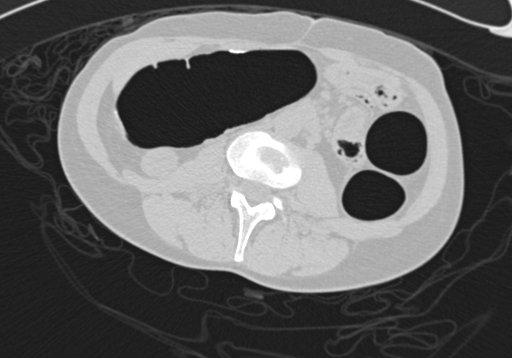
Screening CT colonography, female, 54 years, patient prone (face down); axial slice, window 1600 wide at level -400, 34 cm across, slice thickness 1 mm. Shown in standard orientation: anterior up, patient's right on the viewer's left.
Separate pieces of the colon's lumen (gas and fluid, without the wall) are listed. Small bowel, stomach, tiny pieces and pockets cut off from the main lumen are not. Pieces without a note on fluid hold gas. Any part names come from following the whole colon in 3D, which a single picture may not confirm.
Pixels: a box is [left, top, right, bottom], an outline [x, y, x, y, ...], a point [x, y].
Height: about 4 cm above the top of the iliac crests. Colon lumen: 3 pieces.
Transverse colon running into the right colic (hepatic) flexure, across the midline, at [117, 50, 315, 147]: 5.2 cm wide, gas-filled; some tagged residue lies along the wall. Descending colon, on the patient's left, at [343, 171, 404, 219]: 3.2 cm wide. Transverse colon, on the patient's left, at [366, 112, 426, 174]: 3.9 cm wide.